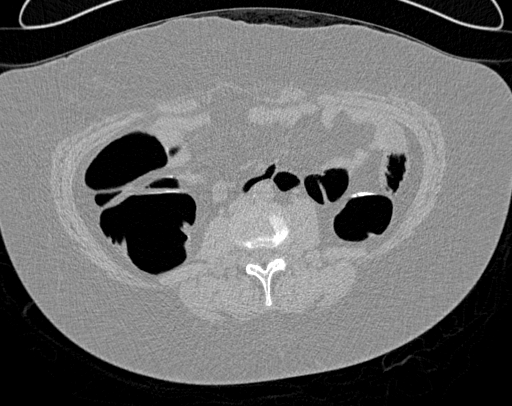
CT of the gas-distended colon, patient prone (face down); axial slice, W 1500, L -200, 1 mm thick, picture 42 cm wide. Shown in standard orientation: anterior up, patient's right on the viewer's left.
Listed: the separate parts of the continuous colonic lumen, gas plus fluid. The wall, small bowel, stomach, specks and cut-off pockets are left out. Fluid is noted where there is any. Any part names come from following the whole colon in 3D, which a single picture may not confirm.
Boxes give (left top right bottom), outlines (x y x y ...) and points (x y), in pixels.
Level: about 4 cm above the iliac crests. The open lumen of the colon shows in 4 places.
1. Colonic loop, on the patient's right: outline (134 133 146 134 159 142 166 156 164 165 113 187 95 189 89 186 85 180 86 173 99 153 115 140); 3.5 cm wide.
2. Colonic loop, on the patient's right: (100 194 195 273); 4.8 cm wide; gas-filled; some tagged residue lies along the wall.
3. Colonic loop, on the patient's right: (150 176 177 187); 0.8 cm wide.
4. Colonic loop, on the patient's left: (334 195 391 240); 2.9 cm wide; gas-filled; some tagged residue lies along the wall.